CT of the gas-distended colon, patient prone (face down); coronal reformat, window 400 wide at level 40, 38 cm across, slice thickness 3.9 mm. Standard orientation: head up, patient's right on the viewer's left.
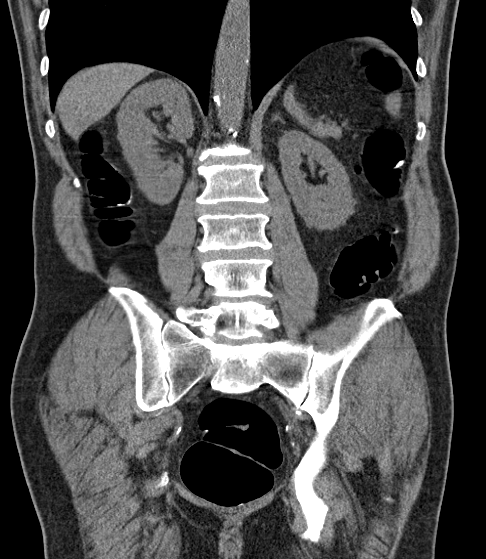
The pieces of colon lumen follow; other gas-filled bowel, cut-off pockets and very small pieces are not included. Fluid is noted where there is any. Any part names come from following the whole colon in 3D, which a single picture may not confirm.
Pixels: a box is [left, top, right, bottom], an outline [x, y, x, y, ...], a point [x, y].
Colon lumen: 10 pieces.
1. Hepatic flexure, on the patient's right: [83, 135, 98, 151]; 1.1 cm wide.
2. Ascending colon near the hepatic flexure, on the patient's right: outline [87, 155, 98, 157, 118, 176, 116, 179, 122, 182, 127, 189, 128, 196, 124, 201, 103, 205, 94, 203, 93, 200, 110, 201, 112, 198, 92, 191, 89, 183, 95, 180, 105, 182, 114, 179, 106, 175, 88, 177, 83, 166, 83, 159]; 1.5 cm wide.
3. Ascending colon, on the patient's right: [99, 208, 129, 216]; 0.6 cm wide.
4. Ascending colon near the cecum, on the patient's right: [104, 221, 126, 242]; 1.4 cm wide.
5. Rectum, near the midline: [181, 442, 272, 505]; 4.0 cm wide.
6. Rectum near the sigmoid colon, near the midline: outline [220, 400, 251, 405, 268, 418, 277, 436, 281, 455, 278, 465, 270, 467, 236, 446, 206, 438, 223, 429, 245, 432, 251, 426, 249, 422, 233, 422, 211, 428, 203, 427, 201, 420, 204, 413, 210, 405]; 2.6 cm wide.
7. Descending colon, on the patient's left: outline [372, 237, 378, 245, 381, 244, 381, 238, 386, 237, 387, 246, 393, 256, 388, 259, 390, 267, 381, 274, 381, 269, 377, 266, 372, 271, 376, 277, 372, 281, 368, 281, 367, 275, 361, 273, 356, 287, 361, 289, 366, 286, 362, 290, 346, 295, 339, 294, 337, 292, 341, 290, 332, 284, 331, 276, 342, 252]; 2.4 cm wide.
8. Descending colon near the splenic flexure, on the patient's left: [365, 54, 379, 62]; 0.5 cm wide.
9. Descending colon, on the patient's left: [365, 133, 403, 192]; 2.6 cm wide; gas, with bright residue at its wall.
10. Descending colon near the splenic flexure, on the patient's left: [369, 58, 399, 88]; 2.1 cm wide.